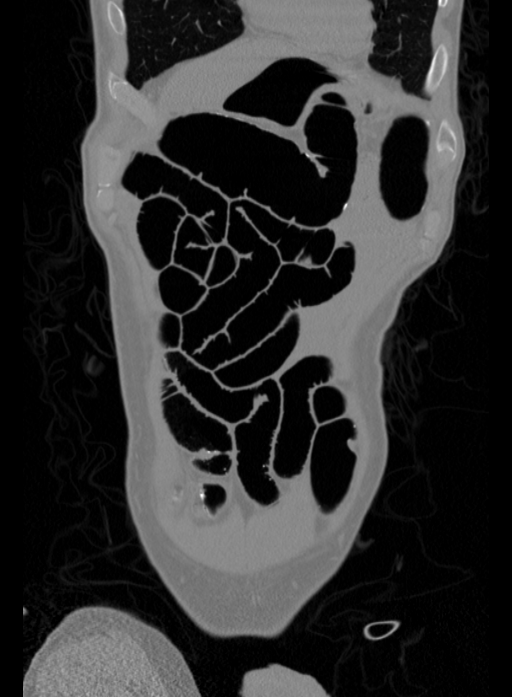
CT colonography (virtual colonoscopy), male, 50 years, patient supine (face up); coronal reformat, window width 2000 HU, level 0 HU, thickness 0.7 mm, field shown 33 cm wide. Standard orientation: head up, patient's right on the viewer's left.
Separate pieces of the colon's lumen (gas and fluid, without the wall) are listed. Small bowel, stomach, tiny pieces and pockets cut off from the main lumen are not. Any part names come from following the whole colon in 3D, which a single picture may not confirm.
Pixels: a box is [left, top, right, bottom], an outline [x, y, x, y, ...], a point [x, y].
5 separate pieces of colon lumen.
1. Transverse colon near the right colic (hepatic) flexure, across the midline: outline [322, 104, 350, 113, 356, 140, 348, 196, 336, 217, 324, 224, 299, 223, 295, 215, 289, 219, 281, 217, 269, 204, 248, 196, 247, 187, 242, 194, 230, 197, 219, 186, 204, 180, 202, 171, 194, 174, 170, 159, 159, 145, 173, 120, 191, 114, 215, 114, 291, 141, 313, 163, 318, 176, 325, 178, 330, 170, 317, 159, 325, 156, 308, 147, 305, 133, 307, 119]; 4.5 cm wide; filled with gas.
2. Cecum, on the patient's right: [205, 486, 224, 507]; 1.1 cm wide; filled with gas.
3. Sigmoid colon, on the patient's left: [311, 419, 355, 509]; 2.8 cm wide; gas-filled, no fluid.
4. Transverse colon, on the patient's left: [322, 93, 344, 103]; 0.6 cm wide; gas-filled, no fluid.
5. Descending colon near the left colic (splenic) flexure, on the patient's left: [381, 117, 427, 218]; 2.9 cm wide; filled with gas.